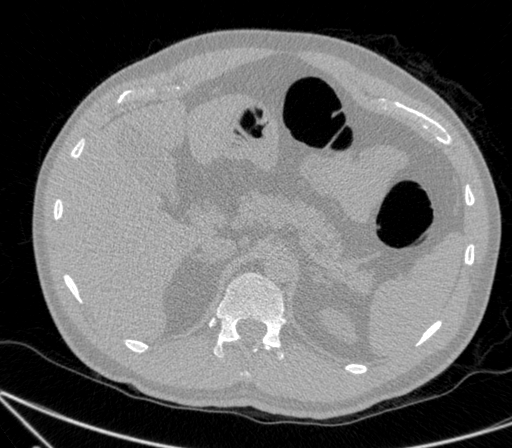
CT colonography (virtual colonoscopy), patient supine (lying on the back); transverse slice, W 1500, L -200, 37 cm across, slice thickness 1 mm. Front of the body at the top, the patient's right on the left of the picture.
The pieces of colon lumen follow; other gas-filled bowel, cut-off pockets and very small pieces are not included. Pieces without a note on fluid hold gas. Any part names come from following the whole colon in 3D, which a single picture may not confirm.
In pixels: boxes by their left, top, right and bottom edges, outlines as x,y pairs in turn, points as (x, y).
The slice lies about 17 cm above the iliac crests. 3 separate pieces of colon lumen.
| Part | Side | Place | Width |
| --- | --- | --- | --- |
| transverse colon | on the patient's left | (l=284, t=77, r=344, b=147) | 3.5 cm |
| transverse colon near the left colic (splenic) flexure | on the patient's left | (l=332, t=127, r=351, b=148) | 0.9 cm |
| descending colon near the left colic (splenic) flexure | on the patient's left | (l=377, t=182, r=432, b=247) | 3.6 cm |
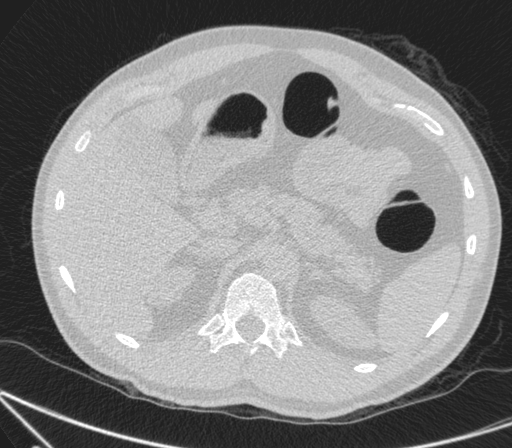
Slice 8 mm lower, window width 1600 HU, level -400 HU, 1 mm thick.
3 separate pieces of colon lumen.
| Part | Side | Place | Width |
| --- | --- | --- | --- |
| transverse colon | on the patient's left | (l=283, t=73, r=337, b=136) | 3.2 cm |
| descending colon near the left colic (splenic) flexure | on the patient's left | (l=377, t=203, r=434, b=251) | 3.3 cm |
| descending colon near the left colic (splenic) flexure | on the patient's left | (l=394, t=191, r=417, b=200) | 0.7 cm |
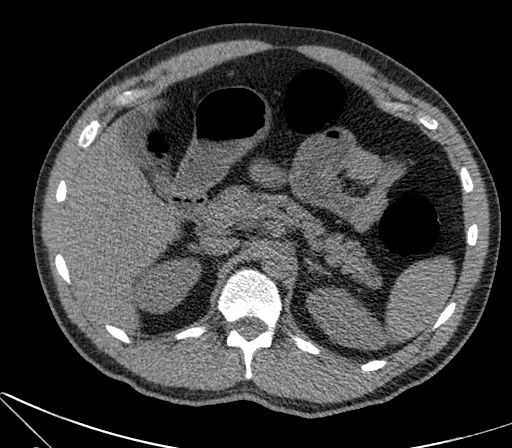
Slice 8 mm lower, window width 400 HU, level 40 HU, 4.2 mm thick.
2 separate pieces of colon lumen.
| Part | Side | Place | Width |
| --- | --- | --- | --- |
| transverse colon | on the patient's left | (l=286, t=71, r=339, b=130) | 3.5 cm |
| descending colon | on the patient's left | (l=380, t=196, r=436, b=253) | 3.5 cm |